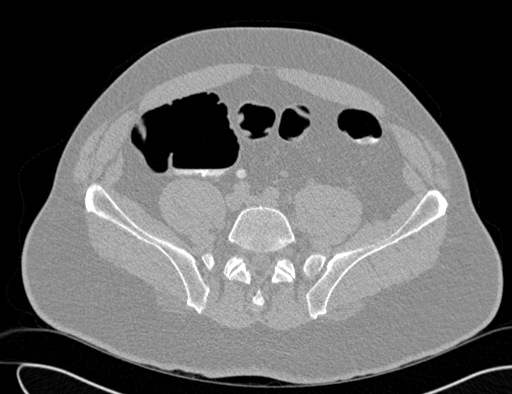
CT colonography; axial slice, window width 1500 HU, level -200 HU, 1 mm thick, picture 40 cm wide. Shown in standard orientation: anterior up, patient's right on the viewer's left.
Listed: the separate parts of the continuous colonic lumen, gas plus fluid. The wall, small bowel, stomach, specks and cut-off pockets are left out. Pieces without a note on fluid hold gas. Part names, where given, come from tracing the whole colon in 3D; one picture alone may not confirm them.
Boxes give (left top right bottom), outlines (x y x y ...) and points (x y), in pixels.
Position: supine, as the fluid layers on the back side.
Level: about 4 cm below the top of the iliac crests. The open lumen of the colon shows in 4 places.
| Part | Side | Place | Width | Content |
| --- | --- | --- | --- | --- |
| cecum | on the patient's right | (132 93 238 175) | 5.1 cm | 5% of it is fluid, contrast-tagged, about 310 HU, up to 7 mm deep, fluid at (174 167 228 175) |
| sigmoid colon | near the midline | (240 104 274 137) | 1.9 cm | gas |
| sigmoid colon | on the patient's left | outline (286 109 291 109 298 116 308 120 308 124 302 129 302 131 299 134 294 136 288 136 286 139 282 137 279 133 282 115) | 1.7 cm | gas |
| sigmoid-descending junction | on the patient's left | (338 109 380 138) | 2.1 cm | gas-filled; some tagged residue lies along the wall |
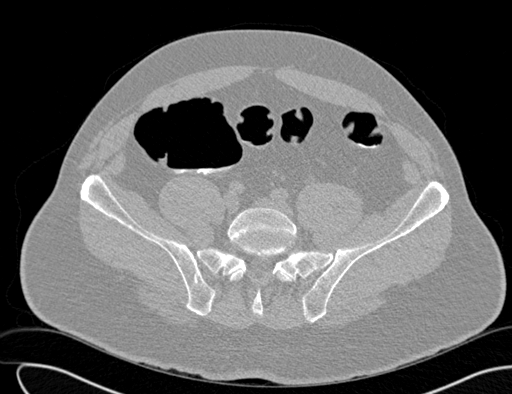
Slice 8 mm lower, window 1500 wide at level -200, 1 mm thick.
4 separate pieces of colon lumen.
| Part | Side | Place | Width | Content |
| --- | --- | --- | --- | --- |
| cecum | on the patient's right | (134 98 241 173) | 5.2 cm | fluid fills about 5%, tagged bright, near 330 HU, up to 7 mm deep, fluid at (172 165 232 173) |
| sigmoid colon | near the midline | (237 106 272 144) | 1.9 cm | gas |
| sigmoid colon | on the patient's left | outline (302 108 306 108 312 118 312 122 307 132 300 141 300 137 293 134 289 136 289 140 285 140 281 135 281 129 283 125 282 115 294 110 294 116 298 120 303 121 304 115 301 110) | 1.4 cm | gas |
| sigmoid-descending junction | on the patient's left | outline (351 112 368 113 373 116 376 125 367 136 381 136 379 143 365 144 362 142 357 142 349 137 354 130 355 122 352 120 343 126 343 121 345 117) | 1.5 cm | gas-filled; some tagged residue lies along the wall |
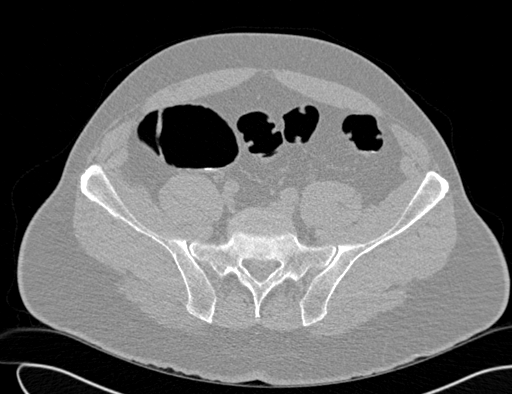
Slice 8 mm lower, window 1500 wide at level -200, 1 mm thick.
Colon lumen: 5 pieces.
| Part | Side | Place | Width | Content |
| --- | --- | --- | --- | --- |
| cecum | on the patient's right | outline (155 111 157 111 157 115 154 137 158 153 153 147 141 139 138 133 138 127 140 123 147 115) | 1.4 cm | gas |
| cecum | on the patient's right | (158 105 237 171) | 4.8 cm | a little fluid, near 160 HU, up to 4 mm deep, fluid at (198 167 222 171) |
| sigmoid colon | near the midline | outline (254 112 264 114 266 116 265 120 269 124 272 123 274 125 270 130 272 134 280 133 281 142 269 155 260 151 251 152 249 148 254 144 253 140 249 139 246 141 244 133 238 128 237 123 239 119 244 115) | 2.0 cm | gas |
| sigmoid colon | on the patient's left | (283 106 318 141) | 1.8 cm | gas |
| sigmoid-descending junction | on the patient's left | (342 115 381 150) | 2.0 cm | gas |